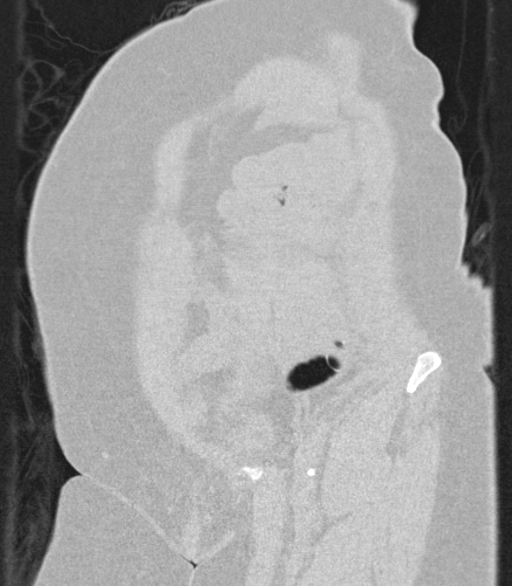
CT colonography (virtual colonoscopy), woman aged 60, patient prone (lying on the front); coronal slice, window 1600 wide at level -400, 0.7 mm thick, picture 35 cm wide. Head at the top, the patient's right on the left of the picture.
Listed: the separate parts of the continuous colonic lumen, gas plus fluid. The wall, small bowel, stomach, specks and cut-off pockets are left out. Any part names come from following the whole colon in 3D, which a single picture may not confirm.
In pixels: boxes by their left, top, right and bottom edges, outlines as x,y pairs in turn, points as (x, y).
One piece of colon lumen.
1. Colonic loop, on the patient's left: outline (318,358,324,358,326,364,331,368,333,373,329,374,319,383,304,388,294,387,291,383,290,375,295,368,301,364,308,364,311,360); 1.6 cm wide; filled with gas.